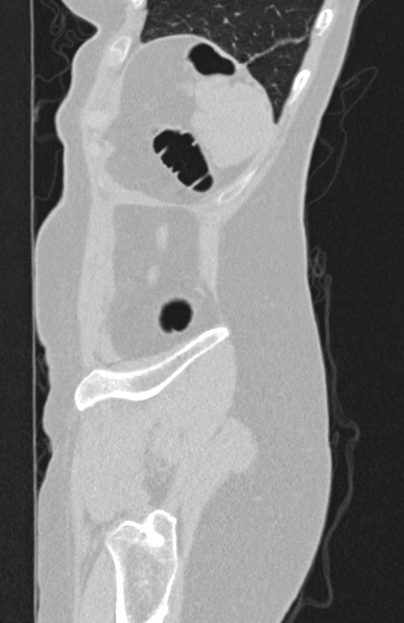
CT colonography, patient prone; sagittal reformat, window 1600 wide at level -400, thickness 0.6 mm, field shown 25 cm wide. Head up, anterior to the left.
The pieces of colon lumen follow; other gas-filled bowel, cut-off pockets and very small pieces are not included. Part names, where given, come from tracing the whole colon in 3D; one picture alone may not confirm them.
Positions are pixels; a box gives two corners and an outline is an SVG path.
The plane lies 11 cm left of the midline. Colon lumen: 3 pieces.
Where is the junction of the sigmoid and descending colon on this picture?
x1=161 y1=302 x2=190 y2=330, 1.7 cm wide, no fluid.
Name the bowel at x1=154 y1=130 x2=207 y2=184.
Descending colon running into the left colic (splenic) flexure, 1.8 cm wide, no fluid.
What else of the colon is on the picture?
Descending colon near the left colic (splenic) flexure, x1=194 y1=177 x2=211 y2=190, 0.6 cm wide, gas only.